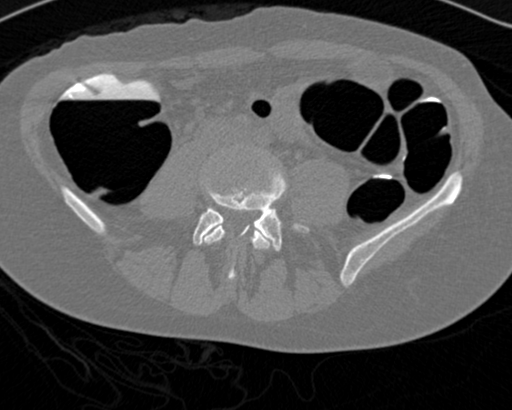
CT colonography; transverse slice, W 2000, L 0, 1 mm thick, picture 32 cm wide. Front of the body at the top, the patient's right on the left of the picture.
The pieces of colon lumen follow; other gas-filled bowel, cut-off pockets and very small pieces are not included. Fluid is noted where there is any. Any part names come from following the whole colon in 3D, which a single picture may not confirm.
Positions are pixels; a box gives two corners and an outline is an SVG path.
Position: prone, as the fluid layers on the front side.
Level: about 1 cm below the top of the iliac crests. 6 separate pieces of colon lumen.
Cecum near the ascending colon, on the patient's right, at x1=50 y1=72 x2=170 y2=203: 5.3 cm wide, about 20% fluid, tagged bright, near 620 HU, up to 20 mm deep, fluid at x1=60 y1=72 x2=158 y2=103. Sigmoid colon, on the patient's left, at x1=301 y1=80 x2=382 y2=151: 4.0 cm wide. Sigmoid-descending junction, on the patient's left, at x1=347 y1=179 x2=403 y2=222: 2.5 cm wide, gas, with bright residue at its wall. Sigmoid colon, on the patient's left, at outline M388 115H391L396 122L399 145L392 159L387 162L379 163L368 159L362 151Z: 1.9 cm wide. Sigmoid colon, on the patient's left, at x1=388 y1=80 x2=421 y2=110: 1.6 cm wide. Sigmoid colon, on the patient's left, at x1=401 y1=103 x2=450 y2=192: 2.6 cm wide, gas, with bright residue at its wall.